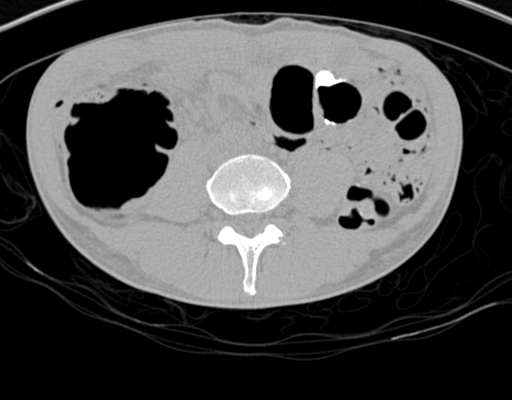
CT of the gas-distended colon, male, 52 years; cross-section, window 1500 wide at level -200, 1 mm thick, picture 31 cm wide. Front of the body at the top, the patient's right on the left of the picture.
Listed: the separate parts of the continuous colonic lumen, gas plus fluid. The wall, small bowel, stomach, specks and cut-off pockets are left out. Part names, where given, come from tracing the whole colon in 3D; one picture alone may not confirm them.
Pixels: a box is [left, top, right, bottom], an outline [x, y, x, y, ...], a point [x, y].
The fluid lies against the anterior wall of the bowel, so the patient is prone.
The slice lies at the top of the iliac crests. 8 separate pieces of colon lumen.
1. Cecum near the ascending colon, on the patient's right: [65, 89, 176, 207]; 5.2 cm wide; gas-filled, no fluid.
2. Sigmoid colon, on the patient's left: [270, 66, 312, 132]; 2.5 cm wide; filled with gas.
3. Sigmoid colon, on the patient's left: [317, 71, 360, 122]; 2.3 cm wide; about 20% fluid, contrast-tagged, about 1360 HU, up to 10 mm deep, fluid at [317, 71, 343, 86].
4. Descending colon, on the patient's left: [339, 209, 361, 227]; 0.7 cm wide; filled with gas.
5. Sigmoid-descending junction, on the patient's left: [347, 187, 370, 199]; 0.8 cm wide; gas-filled, no fluid.
6. Sigmoid-descending junction, on the patient's left: [375, 200, 387, 214]; 0.7 cm wide; filled with gas.
7. Transverse colon, on the patient's left: [384, 92, 410, 119]; 1.3 cm wide; filled with gas.
8. Transverse colon, on the patient's left: [396, 111, 425, 139]; 1.4 cm wide; filled with gas.